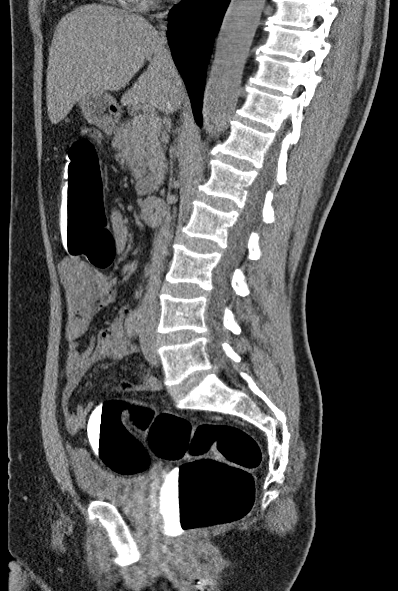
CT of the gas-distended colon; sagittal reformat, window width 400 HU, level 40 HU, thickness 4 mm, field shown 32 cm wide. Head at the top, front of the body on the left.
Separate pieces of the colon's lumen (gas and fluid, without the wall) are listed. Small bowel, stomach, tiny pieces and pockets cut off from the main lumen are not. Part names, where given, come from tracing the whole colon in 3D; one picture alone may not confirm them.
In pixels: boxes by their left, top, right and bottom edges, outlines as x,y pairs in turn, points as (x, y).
Position: prone (lying on the front), as the fluid layers on the front side.
The plane lies in the midline. The open lumen of the colon shows in 6 places.
1. Transverse colon: (l=61, t=142, r=113, b=266); 3.4 cm wide; about 10% fluid, contrast-tagged, about 550 HU, up to 6 mm deep, fluid at (l=64, t=161, r=69, b=177) and (l=61, t=182, r=68, b=249).
2. Sigmoid colon: outline (109,402,122,404,118,415,119,422,147,457,146,465,140,470,120,472,107,464,100,456,100,451,96,452,92,446,88,436,90,417,98,407,103,409); 2.9 cm wide; 20% of it is fluid, contrast-tagged, about 970 HU, up to 12 mm deep, fluid at (l=88, t=407, r=102, b=450).
3. Sigmoid colon: (l=134, t=410, r=151, b=425); 1.1 cm wide; gas only.
4. Rectosigmoid region: (l=150, t=415, r=189, b=458); 3.0 cm wide; gas-filled, no fluid.
5. Rectum: (l=158, t=461, r=253, b=529); 5.1 cm wide; about 20% fluid, tagged bright, near 830 HU, up to 20 mm deep, fluid at (l=158, t=467, r=182, b=529).
6. Rectosigmoid region: outline (202,426,225,426,246,435,254,442,259,451,260,456,257,464,253,466,244,465,225,455,218,448,222,433,216,435,204,450,197,453,192,452,191,447,196,432); 2.3 cm wide; no fluid.